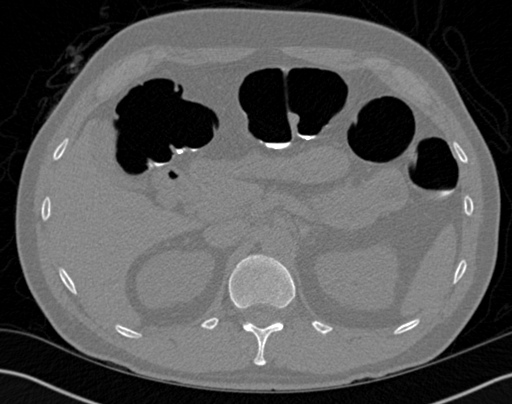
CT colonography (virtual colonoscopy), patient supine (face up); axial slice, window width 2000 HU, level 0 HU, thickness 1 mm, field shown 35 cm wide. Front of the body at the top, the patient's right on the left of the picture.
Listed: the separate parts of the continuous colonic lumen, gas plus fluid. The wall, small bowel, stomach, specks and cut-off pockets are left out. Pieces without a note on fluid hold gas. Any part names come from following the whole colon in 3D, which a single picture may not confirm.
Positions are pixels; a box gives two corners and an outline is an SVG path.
The slice lies about 14 cm above the top of the iliac crests. 4 separate pieces of colon lumen.
| Part | Side | Place | Width | Content |
| --- | --- | --- | --- | --- |
| hepatic flexure | on the patient's right | x1=115 y1=79 x2=217 y2=173 | 4.5 cm | under 5% fluid, tagged (490 HU), up to 6 mm deep, fluid at x1=175 y1=146 x2=196 y2=153 |
| transverse colon | near the midline | x1=239 y1=68 x2=346 y2=148 | 3.6 cm | a little fluid, contrast-tagged, about 1260 HU, up to 6 mm deep, fluid at x1=261 y1=141 x2=290 y2=148 |
| transverse colon | on the patient's left | x1=348 y1=97 x2=414 y2=161 | 3.9 cm | gas |
| descending colon | on the patient's left | x1=409 y1=138 x2=457 y2=196 | 2.8 cm | about 5% fluid, tagged bright, near 360 HU, up to 6 mm deep, fluid at x1=435 y1=188 x2=452 y2=196 |